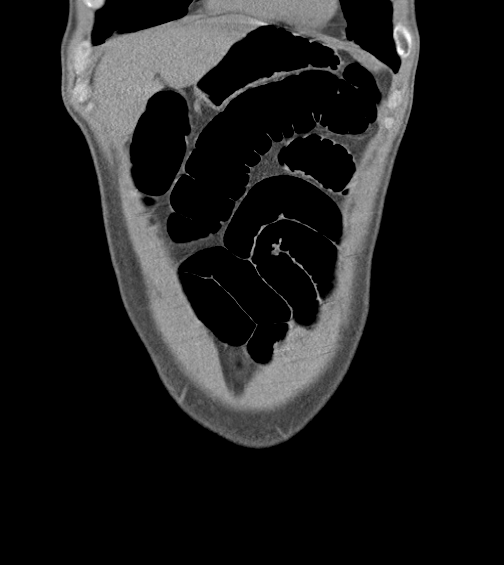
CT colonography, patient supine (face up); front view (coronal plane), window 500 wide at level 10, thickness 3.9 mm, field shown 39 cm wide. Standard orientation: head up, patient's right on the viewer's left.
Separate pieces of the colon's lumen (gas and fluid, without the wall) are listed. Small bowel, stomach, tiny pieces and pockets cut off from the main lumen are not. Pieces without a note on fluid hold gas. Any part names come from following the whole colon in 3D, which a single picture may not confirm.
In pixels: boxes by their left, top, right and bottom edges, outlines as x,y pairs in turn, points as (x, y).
The open lumen of the colon shows in 2 places.
1. Transverse colon running into the hepatic flexure, on the patient's right: (l=132, t=92, r=187, b=193); 4.0 cm wide.
2. Transverse colon, across the midline: outline (352,64,369,74,378,96,372,101,374,118,362,115,363,130,332,130,321,122,323,114,317,120,312,110,314,124,308,129,297,132,291,122,291,134,280,130,278,140,265,131,270,144,263,153,253,147,258,161,242,164,247,180,237,198,227,197,228,216,204,234,185,240,172,236,174,214,194,220,174,208,172,192,182,176,197,180,186,165,200,135,233,100,311,72,333,77,337,96,340,81,359,90,344,75); 4.0 cm wide.